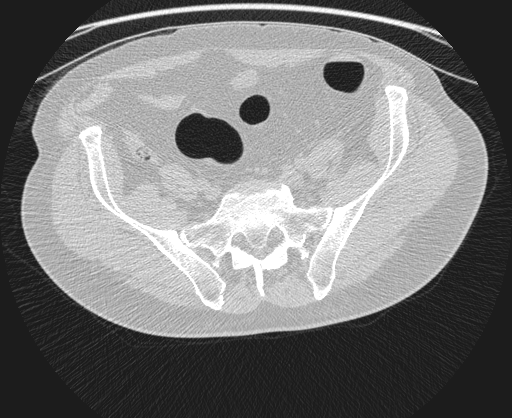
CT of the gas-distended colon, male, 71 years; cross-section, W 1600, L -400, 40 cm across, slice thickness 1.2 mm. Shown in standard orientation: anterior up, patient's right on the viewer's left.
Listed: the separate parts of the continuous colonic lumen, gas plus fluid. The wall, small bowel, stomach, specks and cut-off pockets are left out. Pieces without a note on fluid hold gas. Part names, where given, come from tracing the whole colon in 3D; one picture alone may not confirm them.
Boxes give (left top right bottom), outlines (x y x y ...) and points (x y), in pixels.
The fluid lies against the front wall of the bowel, so the patient is prone (face down).
Level: about 6 cm below the iliac crests. 3 separate pieces of colon lumen.
1. Sigmoid colon, on the patient's right: (176 114 241 162); 3.2 cm wide.
2. Sigmoid colon, near the midline: (240 95 268 123); 2.0 cm wide.
3. Junction of the sigmoid and descending colon, on the patient's left: (324 53 363 91); 2.7 cm wide; 15% of it is fluid, not tagged, about 80 HU, up to 8 mm deep, fluid at (331 53 356 62).